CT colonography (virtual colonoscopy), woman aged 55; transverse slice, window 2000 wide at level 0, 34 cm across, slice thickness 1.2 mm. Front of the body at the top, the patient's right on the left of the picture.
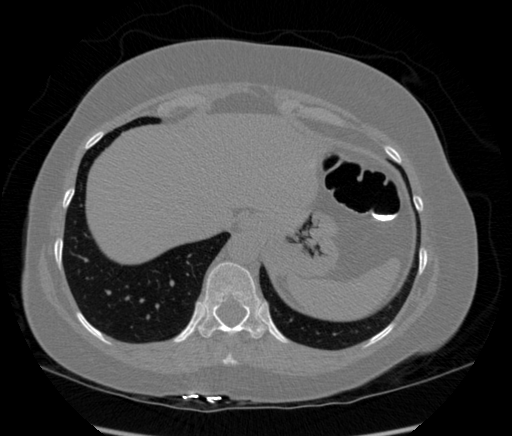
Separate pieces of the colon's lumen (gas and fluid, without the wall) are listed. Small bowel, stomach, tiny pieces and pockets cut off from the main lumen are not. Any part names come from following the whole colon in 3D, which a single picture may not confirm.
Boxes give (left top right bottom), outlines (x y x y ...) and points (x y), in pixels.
Position: supine, as the fluid layers on the back side.
Height: about 16 cm above the top of the iliac crests. One piece of colon lumen.
1. Left colic (splenic) flexure, on the patient's left: outline (344 163 359 167 359 173 355 177 358 182 363 180 364 172 369 171 381 173 384 176 384 186 389 182 393 184 399 205 393 218 379 220 366 210 358 211 334 196 336 188 326 186 326 176); 2.3 cm wide; fluid fills about 5%, tagged (1840 HU), up to 8 mm deep, fluid at (367 209 396 220).